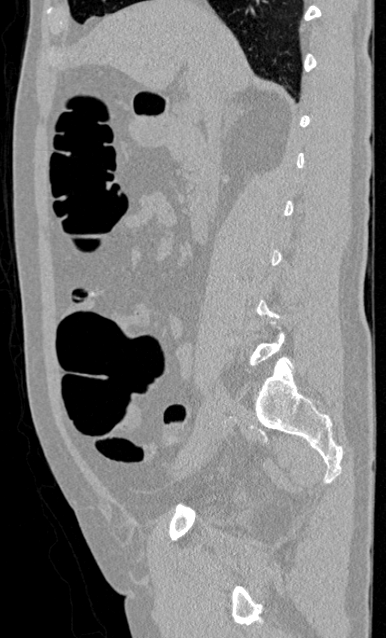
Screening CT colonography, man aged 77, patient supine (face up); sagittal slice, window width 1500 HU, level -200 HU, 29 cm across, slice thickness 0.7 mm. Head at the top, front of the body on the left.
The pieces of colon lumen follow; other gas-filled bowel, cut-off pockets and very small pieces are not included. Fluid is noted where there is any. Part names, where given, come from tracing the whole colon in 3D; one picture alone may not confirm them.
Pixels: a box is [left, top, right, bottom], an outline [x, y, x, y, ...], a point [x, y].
The plane lies 3 cm right of the midline. Colon lumen: 3 pieces.
1. Loop of colon: [50, 97, 127, 233]; 3.6 cm wide.
2. Loop of colon: [56, 311, 163, 435]; 4.4 cm wide.
3. Loop of colon: [74, 239, 98, 250]; 0.8 cm wide.